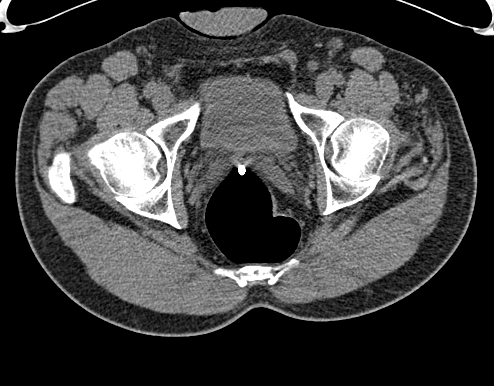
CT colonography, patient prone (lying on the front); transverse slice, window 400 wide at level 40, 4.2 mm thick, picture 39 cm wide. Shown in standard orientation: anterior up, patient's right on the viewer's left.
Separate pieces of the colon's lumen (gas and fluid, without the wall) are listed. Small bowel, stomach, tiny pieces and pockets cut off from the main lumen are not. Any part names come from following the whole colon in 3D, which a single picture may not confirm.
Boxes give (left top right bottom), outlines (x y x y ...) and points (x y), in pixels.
Level: about 15 cm below the iliac crests. The open lumen of the colon shows in one place.
1. Rectum, across the midline: (207 170 299 261); 4.9 cm wide; gas-filled; some tagged residue lies along the wall.